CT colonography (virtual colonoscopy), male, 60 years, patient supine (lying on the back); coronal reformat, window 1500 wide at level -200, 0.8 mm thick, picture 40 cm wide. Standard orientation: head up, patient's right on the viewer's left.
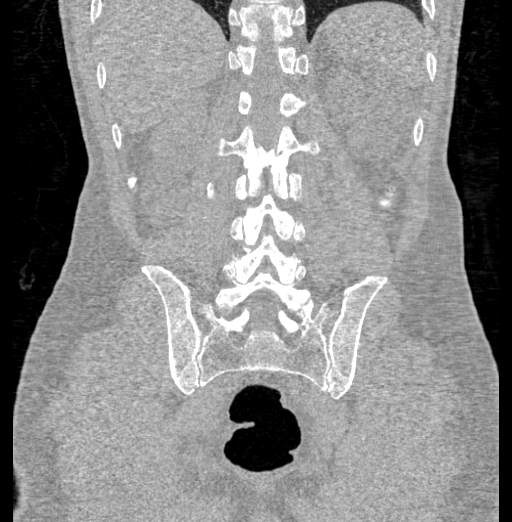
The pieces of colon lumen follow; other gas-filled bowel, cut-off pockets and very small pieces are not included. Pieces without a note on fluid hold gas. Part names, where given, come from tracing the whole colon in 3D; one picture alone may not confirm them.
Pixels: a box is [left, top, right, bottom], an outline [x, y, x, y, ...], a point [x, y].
Colon lumen: one piece.
| Part | Side | Place | Width |
| --- | --- | --- | --- |
| rectum | near the midline | [224, 386, 299, 471] | 3.6 cm |